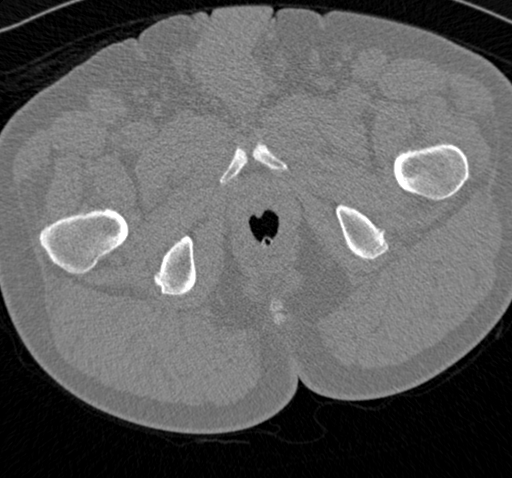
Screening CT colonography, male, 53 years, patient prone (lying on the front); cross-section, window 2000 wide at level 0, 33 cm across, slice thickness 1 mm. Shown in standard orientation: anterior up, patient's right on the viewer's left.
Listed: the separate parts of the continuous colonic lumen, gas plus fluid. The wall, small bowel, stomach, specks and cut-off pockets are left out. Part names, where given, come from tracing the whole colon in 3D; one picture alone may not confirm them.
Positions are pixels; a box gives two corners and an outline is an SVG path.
Height: about 17 cm below the iliac crests. The open lumen of the colon shows in one place.
Rectum, near the midline, at x1=249 y1=211 x2=277 y2=240: 1.1 cm wide, gas-filled, no fluid.